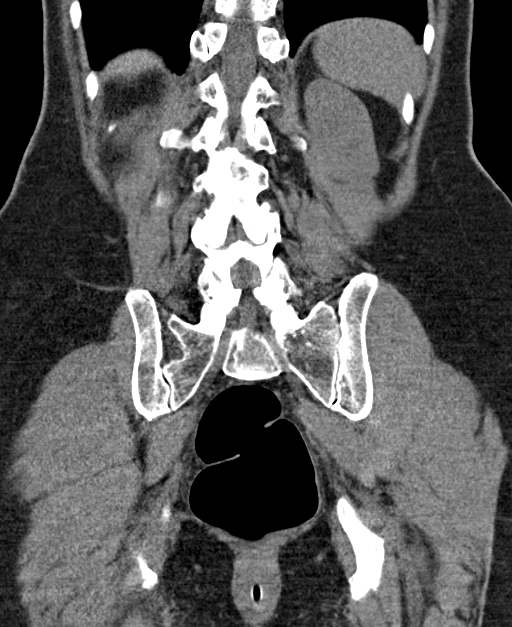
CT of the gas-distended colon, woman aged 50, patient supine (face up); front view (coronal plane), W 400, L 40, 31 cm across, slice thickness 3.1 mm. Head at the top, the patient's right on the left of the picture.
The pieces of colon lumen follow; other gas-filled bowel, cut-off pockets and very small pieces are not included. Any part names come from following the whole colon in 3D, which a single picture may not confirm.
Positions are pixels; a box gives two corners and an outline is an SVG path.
Colon lumen: one piece.
1. Colon, across the midline: x1=191 y1=388 x2=316 y2=535; 5.1 cm wide; filled with gas.